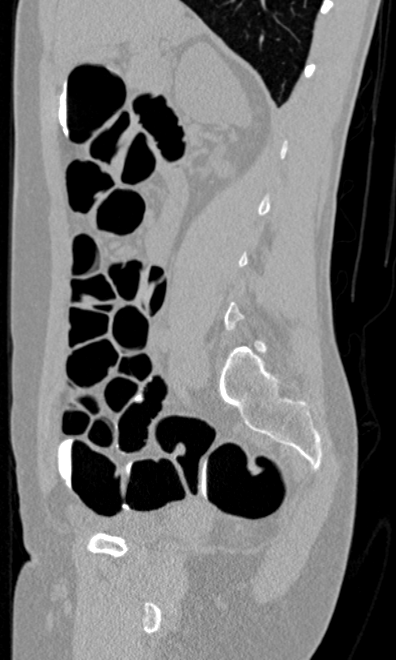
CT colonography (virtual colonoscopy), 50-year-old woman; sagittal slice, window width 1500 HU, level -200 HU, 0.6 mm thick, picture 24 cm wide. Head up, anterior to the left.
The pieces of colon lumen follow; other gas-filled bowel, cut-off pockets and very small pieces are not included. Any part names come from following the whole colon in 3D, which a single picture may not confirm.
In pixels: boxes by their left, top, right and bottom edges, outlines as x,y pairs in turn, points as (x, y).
Patient prone: fluid settles along the front wall.
The plane lies 3 cm left of the midline. Colon lumen: 5 pieces.
1. Sigmoid colon: outline (69,439,85,444,113,464,112,477,117,479,119,476,118,493,122,500,120,509,114,514,97,513,86,505,76,491,70,489,62,477,58,469,57,450,60,443); 2.6 cm wide; fluid fills about 20%, tagged (1090 HU), up to 10 mm deep, fluid at (l=57, t=439, r=73, b=489).
2. Transverse colon: (l=59, t=65, r=125, b=143); 3.4 cm wide; about 10% fluid, tagged bright, near 1000 HU, up to 7 mm deep, fluid at (l=59, t=81, r=69, b=135).
3. Sigmoid colon: (l=126, t=459, r=184, b=510); 2.7 cm wide; under 5% fluid, contrast-tagged, about 650 HU, up to 5 mm deep, fluid at (l=127, t=462, r=134, b=473).
4. Sigmoid colon: outline (170,416,201,420,214,431,212,441,197,462,196,493,194,494,183,467,177,459,178,456,186,454,185,443,179,441,171,451,167,451,157,439,158,424); 1.8 cm wide; gas-filled, no fluid.
5. Sigmoid colon: (l=202, t=443, r=284, b=518); 2.9 cm wide; 5% of it is fluid, contrast-tagged, about 590 HU, up to 4 mm deep, fluid at (l=202, t=462, r=208, b=495).